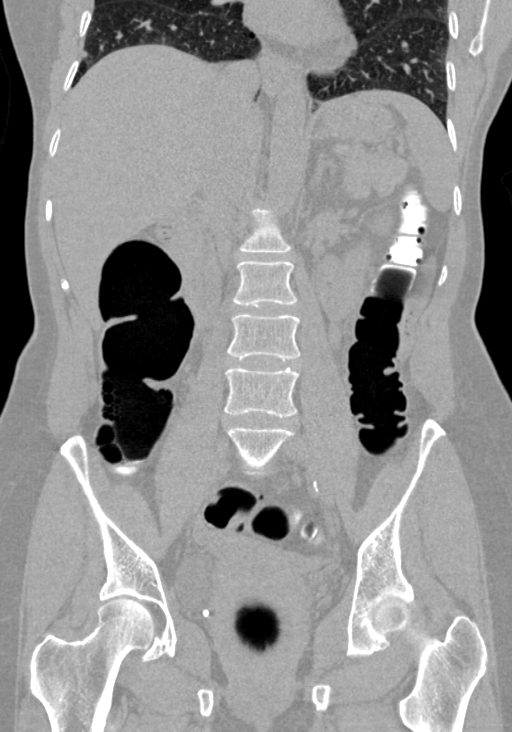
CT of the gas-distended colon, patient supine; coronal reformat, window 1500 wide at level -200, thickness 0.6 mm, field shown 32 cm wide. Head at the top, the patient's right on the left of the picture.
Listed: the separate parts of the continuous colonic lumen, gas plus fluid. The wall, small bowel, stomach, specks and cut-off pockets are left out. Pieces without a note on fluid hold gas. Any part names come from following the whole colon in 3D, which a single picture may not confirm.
Boxes give (left top right bottom), outlines (x y x y ...) and points (x y), in pixels.
Colon lumen: 6 pieces.
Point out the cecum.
On the patient's right, (121 467 136 478), 0.7 cm wide, fluid-filled, almost no gas, tagged bright, near 440 HU.
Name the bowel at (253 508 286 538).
Sigmoid colon, 1.8 cm wide.
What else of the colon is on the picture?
Ascending colon near the cecum, on the patient's right, (97 241 193 462), 4.5 cm wide, a trace of fluid.
Sigmoid colon, near the midline, outline (230 488 242 490 245 493 250 494 253 497 254 502 249 508 238 507 229 517 226 524 221 528 208 521 205 512 207 507 215 505 223 496 220 492 221 490), 1.3 cm wide.
Rectum, near the midline, (238 609 275 645), 2.0 cm wide.
Descending colon near the sigmoid colon, on the patient's left, outline (408 191 426 207 427 226 418 237 422 254 411 266 415 274 400 299 393 365 382 370 385 376 398 374 405 405 392 414 403 417 396 428 406 428 376 453 360 438 360 430 375 426 362 423 364 413 351 409 349 352 359 339 357 321 366 318 361 308 372 296 374 279 390 261), 2.7 cm wide, fluid fills about 30%, tagged (700 HU), fluid at (368 193 427 298).